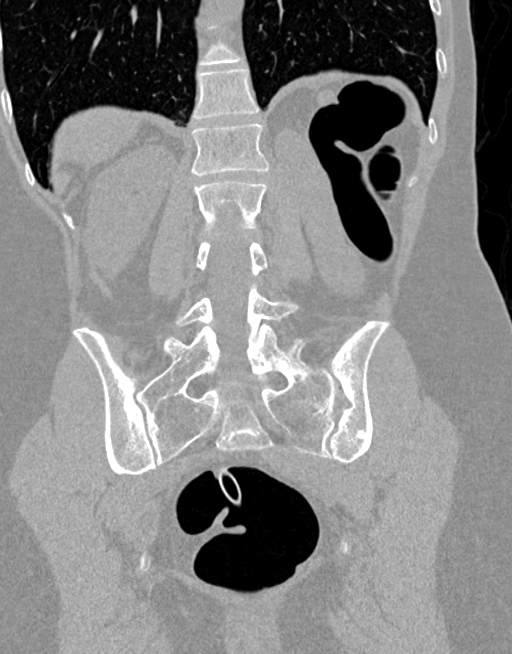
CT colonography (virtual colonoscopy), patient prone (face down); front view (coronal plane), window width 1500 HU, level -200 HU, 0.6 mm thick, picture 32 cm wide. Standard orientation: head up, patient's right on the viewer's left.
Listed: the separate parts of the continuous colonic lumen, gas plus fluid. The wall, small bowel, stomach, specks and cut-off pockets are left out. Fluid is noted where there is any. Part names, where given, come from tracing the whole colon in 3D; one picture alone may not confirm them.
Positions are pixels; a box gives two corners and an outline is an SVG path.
4 separate pieces of colon lumen.
| Part | Side | Place | Width | Content |
| --- | --- | --- | --- | --- |
| rectum near the sigmoid colon | across the midline | x1=177 y1=467 x2=318 y2=590 | 4.5 cm | gas |
| upper rectum or lowest sigmoid colon | near the midline | x1=223 y1=476 x2=237 y2=498 | 0.6 cm | gas-filled; some tagged residue lies along the wall |
| descending colon | on the patient's left | outline M366 81L399 97L404 108L400 122L367 149L356 150L338 139L333 145L356 157L359 178L385 220L391 250L381 260L365 254L349 237L331 179L309 136L312 120L320 109L338 105L339 93L348 84Z | 3.4 cm | gas |
| transverse colon | on the patient's left | x1=370 y1=146 x2=399 y2=190 | 1.8 cm | gas |